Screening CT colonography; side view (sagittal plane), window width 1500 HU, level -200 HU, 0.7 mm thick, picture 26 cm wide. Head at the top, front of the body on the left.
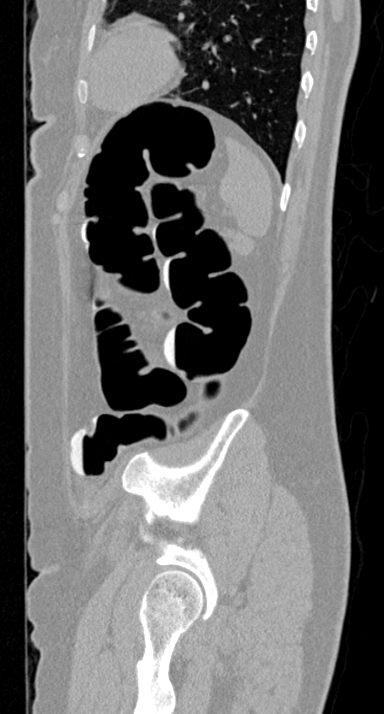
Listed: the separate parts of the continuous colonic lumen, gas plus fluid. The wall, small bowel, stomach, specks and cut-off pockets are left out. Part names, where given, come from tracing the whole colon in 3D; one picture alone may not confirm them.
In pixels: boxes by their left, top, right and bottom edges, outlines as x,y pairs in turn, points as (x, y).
The fluid lies against the front wall of the bowel, so the patient is prone (face down).
The plane lies 8 cm left of the midline. The open lumen of the colon shows in 4 places.
1. Junction of the sigmoid and descending colon: outline (103,414,118,419,126,414,152,415,164,424,165,435,161,438,150,435,130,443,119,443,114,457,103,461,100,473,80,475,71,463,71,439,77,432,84,432,85,436,92,438,98,419); 2.3 cm wide; fluid fills about 15%, contrast-tagged, about 450 HU, up to 11 mm deep, fluid at (l=70, t=432, r=85, b=475).
2. Left colic (splenic) flexure running into the transverse colon: outline (154,102,201,113,210,125,214,146,200,168,186,162,189,172,183,176,160,174,153,168,149,149,144,147,141,151,148,175,133,189,140,195,147,218,145,225,133,225,131,231,136,236,149,237,153,251,142,255,141,260,154,259,158,270,157,288,142,292,122,283,120,272,106,271,91,259,81,230,85,223,99,221,96,215,86,215,85,202,89,199,84,193,89,187,86,181,92,160,102,151,105,137,118,120); 3.8 cm wide; a little fluid, tagged bright, near 480 HU, up to 6 mm deep, fluid at (l=81, t=223, r=89, b=247).
3. Transverse colon: outline (102,309,109,309,120,317,106,330,127,325,129,335,123,340,133,341,134,345,122,352,139,350,146,362,137,375,145,376,154,368,174,373,185,386,185,395,180,401,167,406,152,402,132,410,114,410,108,404,102,387,98,348,102,331,96,329,95,323,96,314); 2.6 cm wide; gas only.
4. Descending colon: outline (157,184,172,184,179,191,189,191,202,217,194,234,212,230,225,244,230,264,223,270,208,272,207,277,232,272,245,289,246,300,237,305,248,309,250,327,234,363,223,372,197,373,189,378,184,369,172,366,165,357,166,337,178,325,188,323,204,335,211,334,213,329,188,317,191,309,202,305,201,300,183,308,165,283,166,260,185,258,187,253,165,255,159,248,158,226,180,219,183,213,162,218,154,215,151,193); 2.9 cm wide; fluid fills about 5%, contrast-tagged, about 520 HU, up to 9 mm deep, fluid at (l=163, t=259, r=171, b=284) and (l=164, t=329, r=176, b=366).